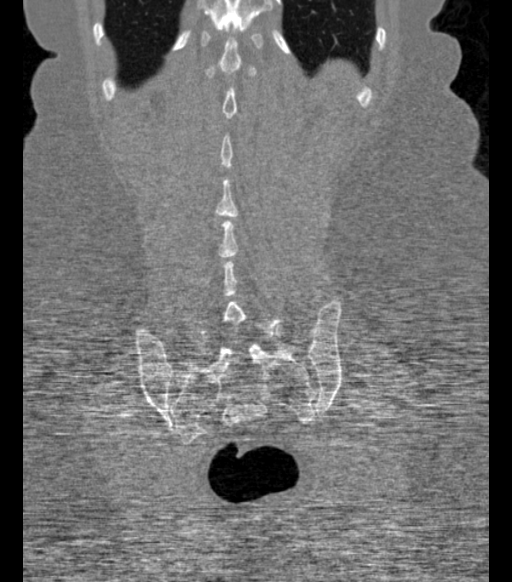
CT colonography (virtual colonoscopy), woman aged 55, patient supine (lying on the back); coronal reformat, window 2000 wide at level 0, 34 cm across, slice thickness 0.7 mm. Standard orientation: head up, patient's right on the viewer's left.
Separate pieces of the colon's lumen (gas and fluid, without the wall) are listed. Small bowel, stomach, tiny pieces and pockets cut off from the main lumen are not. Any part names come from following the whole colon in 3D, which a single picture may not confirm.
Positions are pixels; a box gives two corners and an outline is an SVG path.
The open lumen of the colon shows in one place.
Rectum near the sigmoid colon, near the midline, at x1=209 y1=444 x2=297 y2=502: 2.9 cm wide, no fluid.